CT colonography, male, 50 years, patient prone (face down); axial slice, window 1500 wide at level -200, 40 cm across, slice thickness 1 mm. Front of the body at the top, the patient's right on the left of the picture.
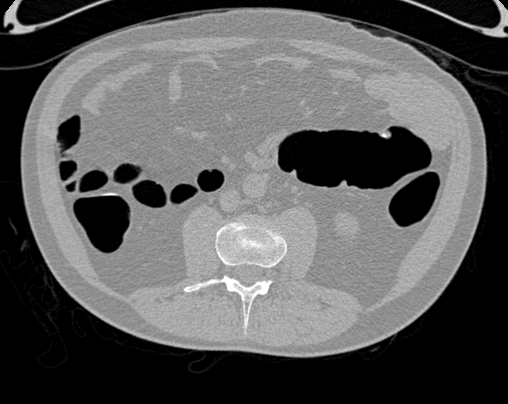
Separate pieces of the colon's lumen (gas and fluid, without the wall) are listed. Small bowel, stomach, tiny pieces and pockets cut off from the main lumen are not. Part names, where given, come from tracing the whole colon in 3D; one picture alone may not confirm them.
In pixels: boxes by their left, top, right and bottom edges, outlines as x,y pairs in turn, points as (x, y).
Level: about 6 cm above the top of the iliac crests. 3 separate pieces of colon lumen.
| Part | Side | Place | Width | Content |
| --- | --- | --- | --- | --- |
| ascending colon | on the patient's right | (l=74, t=196, r=128, b=251) | 3.5 cm | filled with gas |
| sigmoid colon | on the patient's left | (l=279, t=127, r=430, b=188) | 4.2 cm | gas only |
| descending colon | on the patient's left | outline (429,172,435,173,439,182,427,212,419,220,412,223,398,224,389,209,393,197,413,180) | 2.7 cm | no fluid |